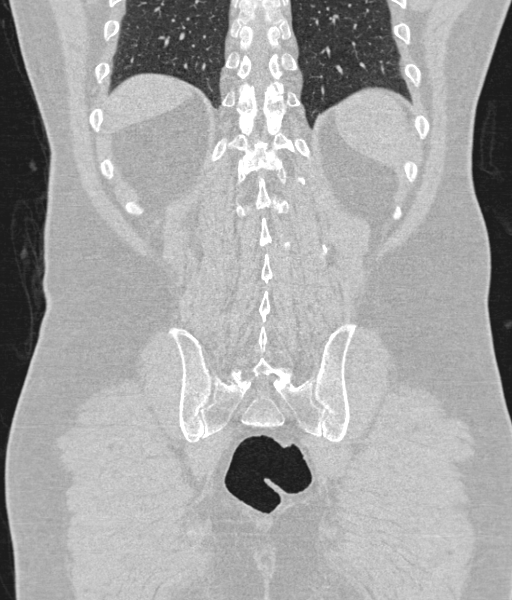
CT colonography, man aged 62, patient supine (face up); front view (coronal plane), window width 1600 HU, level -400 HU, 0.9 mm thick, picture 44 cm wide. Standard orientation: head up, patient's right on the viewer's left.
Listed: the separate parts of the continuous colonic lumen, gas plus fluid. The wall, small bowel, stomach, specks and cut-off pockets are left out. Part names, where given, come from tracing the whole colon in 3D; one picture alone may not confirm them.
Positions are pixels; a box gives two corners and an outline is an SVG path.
The open lumen of the colon shows in one place.
1. Rectum near the sigmoid colon, near the midline: outline M261 436L272 439L282 448L293 444L310 474V482L297 492H288L264 477L263 482L279 498L268 512L235 496L225 483L239 445L246 439Z; 3.6 cm wide; gas only.